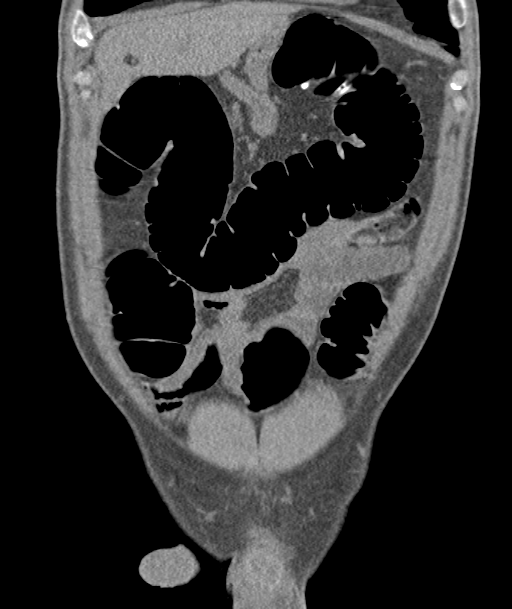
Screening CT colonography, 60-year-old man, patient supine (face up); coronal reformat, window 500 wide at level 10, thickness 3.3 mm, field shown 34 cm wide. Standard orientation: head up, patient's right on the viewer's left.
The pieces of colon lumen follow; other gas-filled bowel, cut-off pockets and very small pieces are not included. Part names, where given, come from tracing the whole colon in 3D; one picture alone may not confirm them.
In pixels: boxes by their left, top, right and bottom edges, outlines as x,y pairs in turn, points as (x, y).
The open lumen of the colon shows in 8 places.
Ascending colon near the right colic (hepatic) flexure, on the patient's right, at outline (100,149,118,159,121,163,125,164,131,169,136,170,139,173,137,180,134,183,125,184,110,180,109,178,100,175,97,168,100,157): 1.4 cm wide, gas-filled, no fluid. Transverse colon running into the right colic (hepatic) flexure, across the midline, at outline (379,71,393,77,394,86,402,88,398,98,406,96,404,104,417,112,409,122,418,123,420,154,410,158,417,165,409,180,399,179,404,190,398,198,386,193,386,206,376,210,364,209,363,203,358,209,351,201,352,212,341,216,326,203,326,215,312,224,302,210,301,233,286,231,295,243,290,256,280,260,272,250,273,271,247,285,230,281,219,291,200,289,162,262,164,249,151,244,154,222,148,221,147,205,175,154,175,141,169,137,142,168,102,139,107,117,121,110,130,88,147,77,175,77,181,88,183,77,193,77,224,117,230,180,219,216,207,222,211,231,197,252,203,260,212,238,219,237,220,223,235,236,229,213,246,188,261,192,253,176,266,166,281,164,290,179,287,161,293,156,304,156,316,171,308,154,315,144,332,143,342,163,345,143,367,148,357,131,345,133,335,112,351,104,343,97,357,93,361,80): 4.3 cm wide, gas only. Cecum-ascending junction, on the patient's right, at (l=109, t=252, r=141, b=271): 0.6 cm wide, gas-filled, no fluid. Cecum near the ascending colon, on the patient's right, at (l=109, t=260, r=193, b=341): 3.5 cm wide, gas-filled, no fluid. Cecum, on the patient's right, at (l=122, t=342, r=184, b=376): 2.1 cm wide, filled with gas. Sigmoid colon, near the midline, at (l=242, t=331, r=306, b=406): 3.5 cm wide, gas only. Transverse colon near the splenic flexure, on the patient's left, at outline (306,17,324,18,332,27,343,27,363,39,368,44,363,63,351,69,338,69,338,51,327,72,317,75,314,66,298,83,291,86,278,83,273,70,276,56,285,45,291,27): 3.3 cm wide, gas-filled, no fluid. Sigmoid colon, on the patient's left, at outline (355,284,373,287,383,310,378,324,370,319,367,322,369,333,360,333,360,338,365,342,362,347,366,351,354,351,352,356,361,365,345,374,333,374,320,362,319,352,323,345,334,349,339,345,331,336,324,335,322,323,332,318,331,308,337,306,338,299,348,301,345,290): 2.3 cm wide, no fluid.